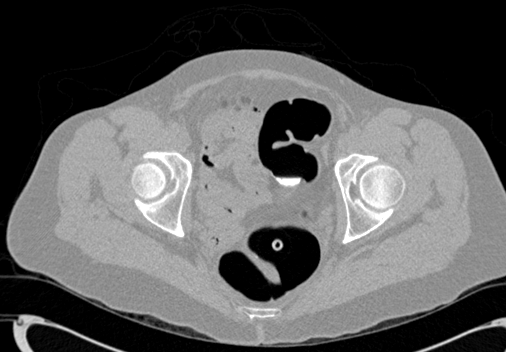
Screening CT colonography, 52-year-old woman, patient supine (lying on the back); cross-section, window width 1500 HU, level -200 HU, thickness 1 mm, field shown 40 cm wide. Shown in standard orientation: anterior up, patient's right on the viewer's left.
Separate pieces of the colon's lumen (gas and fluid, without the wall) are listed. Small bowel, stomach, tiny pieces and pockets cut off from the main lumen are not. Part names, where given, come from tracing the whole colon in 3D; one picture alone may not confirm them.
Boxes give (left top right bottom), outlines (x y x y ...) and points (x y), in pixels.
The slice lies about 14 cm below the top of the iliac crests. Colon lumen: 2 pieces.
Sigmoid colon near the rectum, near the midline, at outline (283 228 306 231 317 241 319 259 304 280 275 298 257 300 236 289 221 275 221 258 237 252 244 255 269 284 280 285 280 274 274 263 253 250 249 239 262 229): 3.7 cm wide, filled with gas. Sigmoid colon, on the patient's left, at outline (295 99 320 104 330 116 321 135 315 133 309 140 299 139 287 128 284 132 288 139 277 139 270 146 277 150 295 144 313 156 316 173 307 181 297 174 274 174 263 164 259 153 259 136 269 109 282 101 291 105): 2.8 cm wide, gas, with bright residue at its wall.
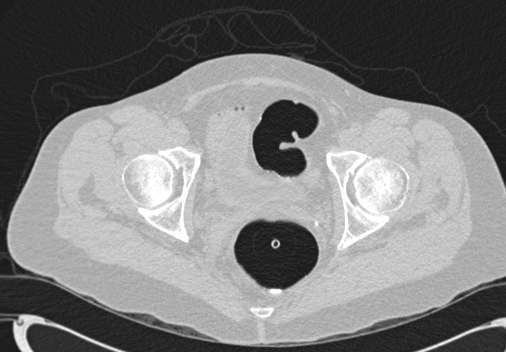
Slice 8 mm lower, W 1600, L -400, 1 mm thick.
2 separate pieces of colon lumen.
Rectum near the sigmoid colon, near the midline, at (235 221 317 288): 5.0 cm wide, gas, with bright residue at its wall. Sigmoid colon, near the midline, at (253 100 317 174): 2.6 cm wide, filled with gas.
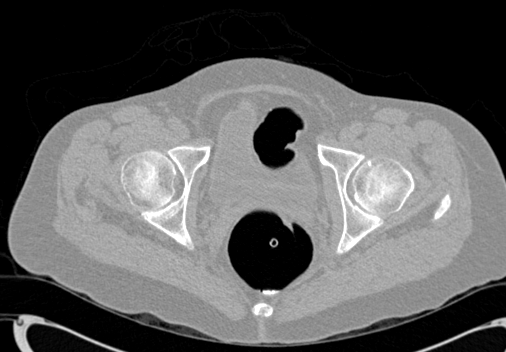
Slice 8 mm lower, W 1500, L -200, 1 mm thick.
The open lumen of the colon shows in 2 places.
Rectum near the sigmoid colon, near the midline, at (228 212 312 290): 5.3 cm wide, gas-filled; some tagged residue lies along the wall. Sigmoid colon, near the midline, at (254 108 302 166): 2.5 cm wide, filled with gas.